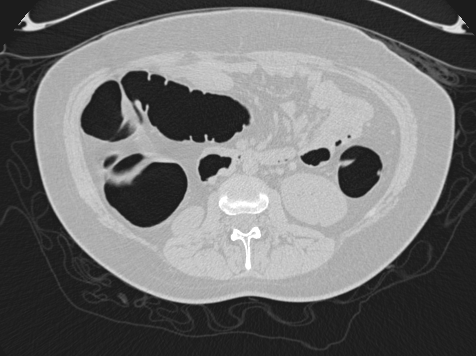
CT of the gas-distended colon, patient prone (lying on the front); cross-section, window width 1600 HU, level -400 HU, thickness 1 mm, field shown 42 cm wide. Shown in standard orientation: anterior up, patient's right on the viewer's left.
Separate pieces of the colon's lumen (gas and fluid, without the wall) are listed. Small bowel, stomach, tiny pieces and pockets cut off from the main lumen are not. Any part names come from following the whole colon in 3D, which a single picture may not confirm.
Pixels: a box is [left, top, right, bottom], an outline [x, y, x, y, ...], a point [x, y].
Height: about 7 cm above the top of the iliac crests. Colon lumen: 5 pieces.
| Part | Side | Place | Width | Content |
| --- | --- | --- | --- | --- |
| transverse colon | on the patient's right | [81, 81, 128, 140] | 3.3 cm | filled with gas |
| ascending colon near the hepatic flexure | on the patient's right | [105, 163, 186, 226] | 4.4 cm | filled with gas |
| ascending colon near the cecum | on the patient's right | outline [135, 154, 139, 154, 142, 156, 139, 161, 129, 168, 122, 169, 119, 171, 114, 170, 114, 167, 120, 161] | 0.9 cm | no fluid |
| transverse colon | on the patient's right | outline [134, 71, 145, 72, 148, 81, 152, 75, 160, 76, 165, 86, 171, 81, 186, 87, 190, 93, 197, 90, 203, 95, 229, 97, 247, 111, 248, 123, 243, 123, 239, 131, 223, 141, 208, 139, 206, 133, 203, 141, 194, 140, 190, 134, 188, 139, 170, 138, 150, 121, 149, 104, 143, 109, 138, 98, 132, 101, 126, 94, 121, 81] | 4.3 cm | gas only |
| descending colon | on the patient's left | [339, 146, 381, 196] | 2.8 cm | filled with gas |
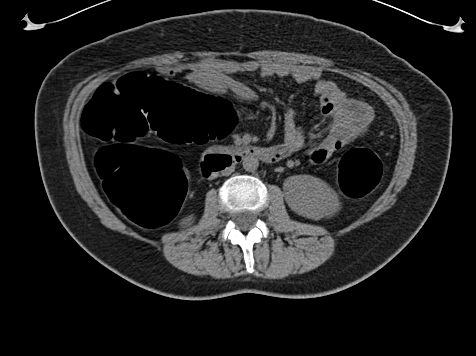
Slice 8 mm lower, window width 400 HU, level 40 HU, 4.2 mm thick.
3 separate pieces of colon lumen.
| Part | Side | Place | Width | Content |
| --- | --- | --- | --- | --- |
| transverse colon | on the patient's right | [83, 73, 233, 143] | 4.6 cm | no fluid |
| ascending colon near the cecum | on the patient's right | [95, 145, 186, 227] | 5.3 cm | gas only |
| descending colon | on the patient's left | [340, 149, 381, 196] | 3.5 cm | filled with gas |
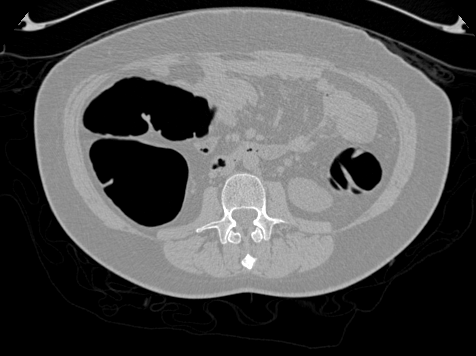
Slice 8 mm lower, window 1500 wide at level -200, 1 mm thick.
The open lumen of the colon shows in 3 places.
| Part | Side | Place | Width | Content |
| --- | --- | --- | --- | --- |
| transverse colon | on the patient's right | [83, 77, 213, 140] | 4.1 cm | filled with gas |
| ascending colon near the cecum | on the patient's right | [90, 139, 187, 225] | 6.3 cm | gas only |
| descending colon | on the patient's left | outline [350, 148, 353, 149, 350, 155, 351, 159, 366, 152, 371, 154, 378, 162, 381, 171, 380, 178, 370, 189, 359, 186, 340, 162, 338, 163, 339, 167, 346, 181, 345, 188, 331, 174, 330, 169, 335, 159] | 2.6 cm | gas only |